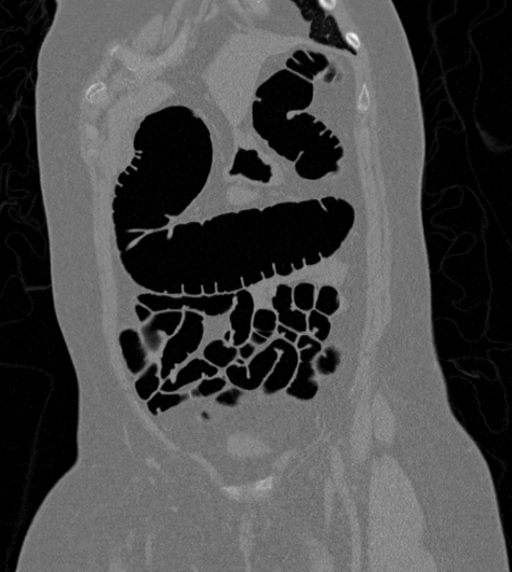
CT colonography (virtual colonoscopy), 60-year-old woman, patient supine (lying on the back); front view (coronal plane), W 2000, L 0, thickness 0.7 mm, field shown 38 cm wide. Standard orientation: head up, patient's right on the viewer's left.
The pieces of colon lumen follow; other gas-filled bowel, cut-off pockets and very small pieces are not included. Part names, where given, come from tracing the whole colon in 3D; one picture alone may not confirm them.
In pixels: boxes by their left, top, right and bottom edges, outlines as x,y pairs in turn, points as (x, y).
Colon lumen: 5 pieces.
1. Transverse colon running into the hepatic flexure, across the midline: outline (169,107,188,109,207,129,209,170,180,212,163,214,165,224,127,228,142,233,125,251,149,234,166,229,168,240,177,225,202,226,227,213,308,200,326,211,322,199,327,197,345,201,353,211,339,246,326,256,319,251,314,263,307,264,304,256,301,267,291,262,285,275,272,262,271,276,260,270,261,278,246,286,241,275,241,287,229,291,219,291,217,281,210,293,202,283,199,293,188,293,182,282,180,292,168,292,136,281,118,247,115,190,123,186,121,173,130,174,127,167,138,169,132,161,143,152,134,147,141,123); 5.2 cm wide; filled with gas.
2. Cecum, on the patient's right: (l=120, t=330, r=143, b=372); 1.3 cm wide; no fluid.
3. Transverse colon near the left colic (splenic) flexure, on the patient's left: outline (282,70,312,86,308,105,288,110,286,119,302,113,314,117,314,124,320,122,324,126,318,135,329,130,328,137,338,141,333,148,341,149,336,168,320,177,301,176,296,163,304,151,300,150,290,160,271,147,253,124,253,103,262,100,256,95,258,88); 2.9 cm wide; filled with gas.
4. Left colic (splenic) flexure, on the patient's left: outline (298,51,303,52,313,62,315,60,309,53,320,54,324,57,327,63,322,69,318,70,315,73,312,73,311,79,306,75,287,66,287,61,290,58,297,65,301,63,293,55); 1.2 cm wide; gas-filled, no fluid.
5. Junction of the sigmoid and descending colon, on the patient's left: (l=319, t=350, r=336, b=372); 1.0 cm wide; gas-filled, no fluid.